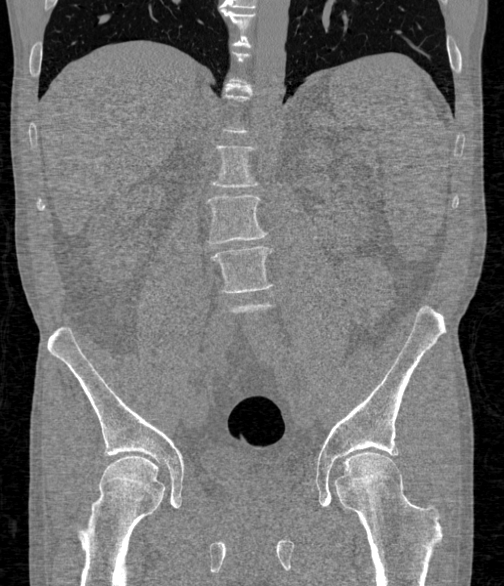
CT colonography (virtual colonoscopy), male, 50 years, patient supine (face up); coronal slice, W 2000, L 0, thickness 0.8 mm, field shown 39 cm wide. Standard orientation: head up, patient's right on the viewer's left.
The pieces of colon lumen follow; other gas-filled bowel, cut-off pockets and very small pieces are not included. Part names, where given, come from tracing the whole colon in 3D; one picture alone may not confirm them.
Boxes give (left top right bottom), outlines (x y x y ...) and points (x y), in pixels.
The open lumen of the colon shows in one place.
1. Loop of colon, near the midline: (228 396 284 445); 3.4 cm wide; no fluid.